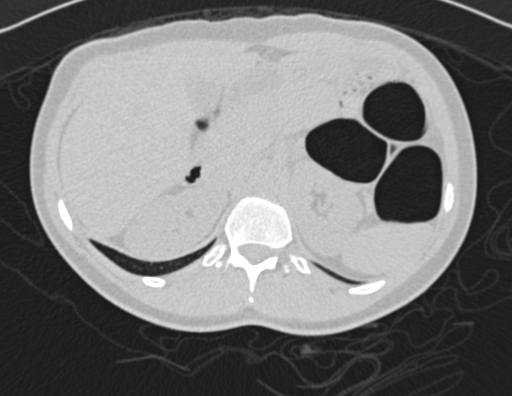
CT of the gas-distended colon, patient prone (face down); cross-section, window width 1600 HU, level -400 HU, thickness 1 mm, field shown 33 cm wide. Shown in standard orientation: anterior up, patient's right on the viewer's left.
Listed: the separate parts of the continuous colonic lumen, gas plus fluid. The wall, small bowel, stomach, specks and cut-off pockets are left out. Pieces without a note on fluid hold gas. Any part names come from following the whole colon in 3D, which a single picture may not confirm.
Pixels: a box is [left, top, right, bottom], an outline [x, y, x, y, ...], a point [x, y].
The slice lies about 12 cm above the iliac crests. 3 separate pieces of colon lumen.
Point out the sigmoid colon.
On the patient's left, [306, 119, 386, 181], 3.5 cm wide.
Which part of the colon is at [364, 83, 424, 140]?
Transverse colon, 3.4 cm wide.
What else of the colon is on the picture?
Descending colon, on the patient's left, [375, 146, 441, 221], 4.0 cm wide.